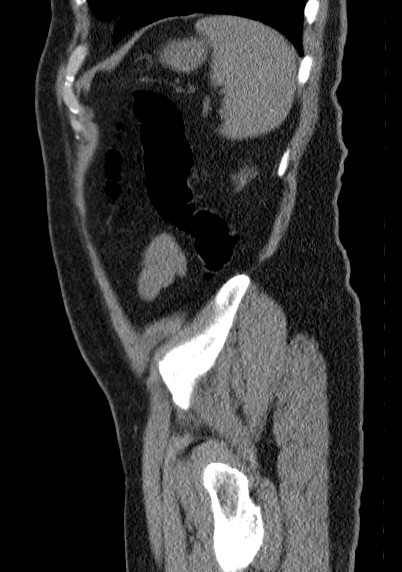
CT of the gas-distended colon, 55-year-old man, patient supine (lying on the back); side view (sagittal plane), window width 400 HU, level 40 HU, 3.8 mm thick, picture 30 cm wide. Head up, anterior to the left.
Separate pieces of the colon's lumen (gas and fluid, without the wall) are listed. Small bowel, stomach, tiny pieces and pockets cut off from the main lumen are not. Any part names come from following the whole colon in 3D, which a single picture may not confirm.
In pixels: boxes by their left, top, right and bottom edges, outlines as x,y pairs in turn, points as (x, y).
The plane lies 11 cm left of the midline. 2 separate pieces of colon lumen.
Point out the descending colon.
Descending colon running into the left colic (splenic) flexure, outline (137,94,159,97,179,117,190,153,184,181,190,196,184,204,191,209,183,225,161,213,149,193,141,129,144,121,135,110), 3.4 cm wide, filled with gas; (l=188, t=214, r=232, b=263), 2.4 cm wide, gas-filled, no fluid.